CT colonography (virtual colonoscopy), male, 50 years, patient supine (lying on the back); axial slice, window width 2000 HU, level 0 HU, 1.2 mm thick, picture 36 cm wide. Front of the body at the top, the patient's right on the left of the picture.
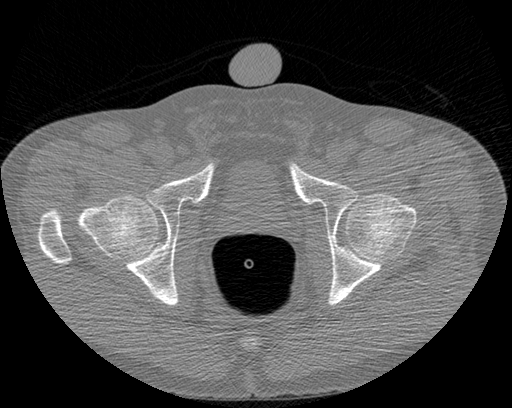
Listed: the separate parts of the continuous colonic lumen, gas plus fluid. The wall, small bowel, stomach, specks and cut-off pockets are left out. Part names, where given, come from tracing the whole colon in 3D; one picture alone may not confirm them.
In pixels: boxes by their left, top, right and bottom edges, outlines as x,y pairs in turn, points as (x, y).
Height: about 16 cm below the iliac crests. The open lumen of the colon shows in one place.
Rectum, near the midline, at (l=212, t=234, r=294, b=313): 5.2 cm wide, gas only.